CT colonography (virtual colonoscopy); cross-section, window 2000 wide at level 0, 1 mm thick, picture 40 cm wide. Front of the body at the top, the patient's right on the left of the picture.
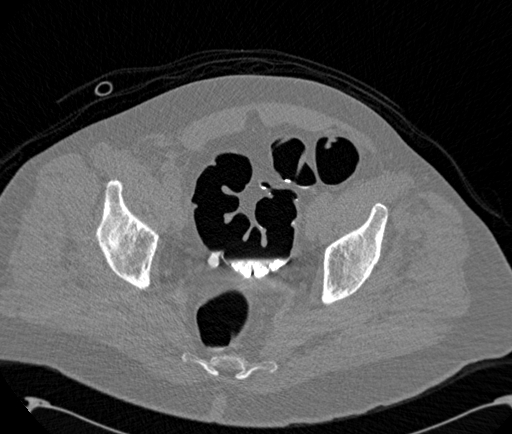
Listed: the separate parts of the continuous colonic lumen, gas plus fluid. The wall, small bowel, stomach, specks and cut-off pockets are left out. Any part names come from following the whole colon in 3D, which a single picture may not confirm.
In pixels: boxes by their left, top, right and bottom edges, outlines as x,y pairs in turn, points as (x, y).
Position: supine (face up), as the fluid layers on the back side.
Height: about 12 cm below the iliac crests. The open lumen of the colon shows in 4 places.
Sigmoid colon, on the patient's right, at outline (223,154,246,157,251,169,249,180,240,191,226,184,220,186,225,195,238,199,234,210,223,213,223,222,228,224,238,214,249,222,241,237,243,242,255,227,264,249,268,243,267,229,256,218,256,204,265,197,272,199,272,190,295,194,291,198,295,216,289,224,293,233,286,261,258,279,242,276,225,257,226,249,209,248,197,229,194,215,198,205,192,199,198,178,209,166,214,167,217,157): 2.7 cm wide, fluid fills about 15%, tagged bright, near 1130 HU, up to 22 mm deep, fluid at (l=226, t=252, r=287, b=279). Rectum near the sigmoid colon at (l=197, t=293, r=246, b=350): 3.0 cm wide, about 5% fluid, about 130 HU, up to 5 mm deep, fluid at (l=206, t=344, r=225, b=350). Sigmoid colon, near the midline, at outline (291,139,300,141,304,148,297,160,294,176,296,178,298,177,305,163,314,176,315,181,311,184,299,184,288,177,283,178,274,167,274,149,271,146,272,144,277,141,274,145,277,147): 1.9 cm wide, gas-filled; some tagged residue lies along the wall. Sigmoid colon, on the patient's left, at (l=316, t=138, r=358, b=183): 2.7 cm wide, filled with gas.